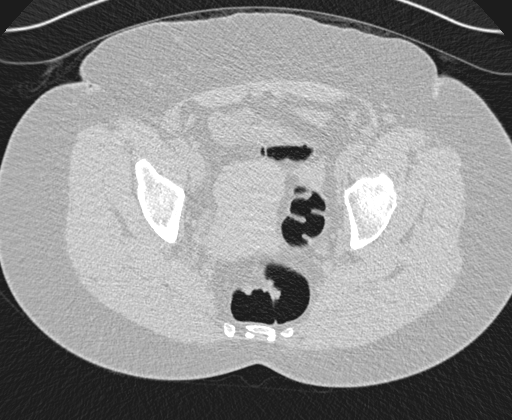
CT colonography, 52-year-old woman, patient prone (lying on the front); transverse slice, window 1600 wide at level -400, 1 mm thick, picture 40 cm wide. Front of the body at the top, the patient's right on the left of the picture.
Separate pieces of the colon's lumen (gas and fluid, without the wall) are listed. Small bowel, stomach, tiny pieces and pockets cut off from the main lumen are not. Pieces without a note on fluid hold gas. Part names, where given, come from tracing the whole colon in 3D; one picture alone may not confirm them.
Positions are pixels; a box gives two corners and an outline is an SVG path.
Level: about 10 cm below the iliac crests. 3 separate pieces of colon lumen.
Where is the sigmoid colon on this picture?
Sigmoid colon near the rectum, near the midline, outline M268 266L281 267L304 278L308 289L305 308L295 318L279 323L275 318L271 323L235 318L231 305L236 291L247 296L254 290L267 292L273 307L280 298L281 288L266 275Z, 2.2 cm wide; on the patient's left, x1=267 y1=145 x2=310 y2=159, 0.9 cm wide; on the patient's left, outline M314 193L323 201L324 209L311 207L309 212L323 218L322 228L317 234L311 236L303 232L300 235L305 241L303 243L295 244L290 241L288 242L282 230V224L287 217L301 224L307 220L304 215L291 211L292 202L302 199L306 201Z, 1.5 cm wide.